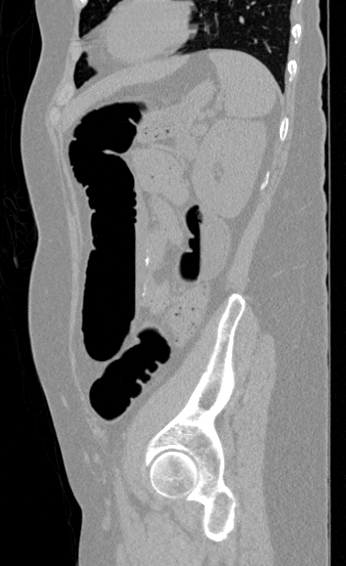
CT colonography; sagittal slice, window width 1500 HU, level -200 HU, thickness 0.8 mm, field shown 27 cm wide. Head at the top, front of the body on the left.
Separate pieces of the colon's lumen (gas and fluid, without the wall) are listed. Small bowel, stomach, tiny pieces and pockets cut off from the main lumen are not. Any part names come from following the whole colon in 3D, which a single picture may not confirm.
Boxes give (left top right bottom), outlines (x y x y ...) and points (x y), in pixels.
The fluid lies against the posterior wall of the bowel, so the patient is supine (lying on the back).
The plane lies 7 cm left of the midline. Colon lumen: 3 pieces.
1. Transverse colon near the splenic flexure: outline (115 103 138 104 140 117 136 122 127 118 135 133 123 152 110 148 101 152 119 157 133 184 141 190 142 212 147 218 135 221 146 223 152 231 149 256 155 269 144 286 144 294 134 298 134 323 119 348 109 358 99 360 87 351 82 330 86 271 90 254 96 249 91 225 96 210 89 204 89 185 83 185 75 176 69 149 77 139 74 132 81 120); 4.8 cm wide; fluid fills about 10%, not tagged, about 30 HU, up to 17 mm deep, fluid at (133 186 147 220) and (134 222 155 297).
2. Sigmoid colon near the descending colon: outline (148 330 155 331 165 341 169 348 168 357 163 362 155 359 156 367 152 372 146 367 144 373 149 378 145 382 135 379 140 386 138 394 129 397 128 405 119 415 106 419 93 407 90 390 109 364 138 345 141 342 139 334); 3.0 cm wide; filled with gas.
3. Descending colon: (181 206 229 279); 2.6 cm wide; about 65% fluid, untagged (20 HU), up to 26 mm deep, fluid at (197 206 229 279).